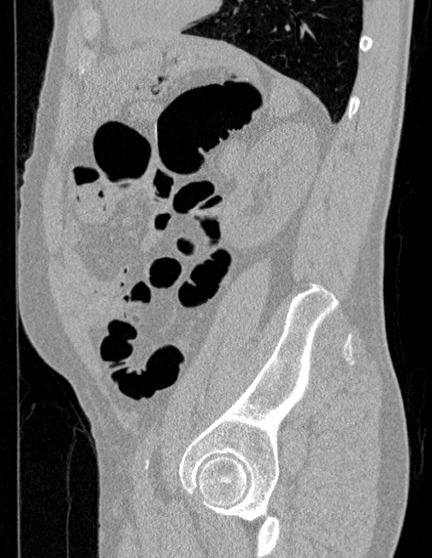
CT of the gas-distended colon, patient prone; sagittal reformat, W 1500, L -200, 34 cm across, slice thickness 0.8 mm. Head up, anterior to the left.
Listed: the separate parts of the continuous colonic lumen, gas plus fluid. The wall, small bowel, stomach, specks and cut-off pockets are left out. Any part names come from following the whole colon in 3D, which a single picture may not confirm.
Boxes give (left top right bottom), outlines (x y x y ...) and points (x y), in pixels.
The plane lies 7 cm left of the midline. The open lumen of the colon shows in 5 places.
| Part | Place | Width | Content |
| --- | --- | --- | --- |
| transverse colon | (94 122 150 180) | 3.9 cm | no fluid |
| sigmoid colon | (101 320 136 361) | 2.0 cm | filled with gas |
| sigmoid colon near the descending colon | outline (168 346 176 348 182 356 181 361 177 364 176 378 171 384 155 389 149 396 142 395 139 398 134 398 120 389 118 381 112 377 113 373 126 368 124 372 126 374 141 375 142 371 147 370 146 366 150 357 157 350) | 2.5 cm | gas only |
| sigmoid colon | (150 258 180 287) | 2.2 cm | gas only |
| descending colon near the left colic (splenic) flexure | outline (227 81 249 84 259 93 260 104 251 111 248 122 240 128 227 128 226 137 219 136 207 151 199 145 197 152 203 159 196 170 181 173 168 168 159 153 161 114 181 94 214 84 223 86) | 4.4 cm | gas-filled, no fluid |